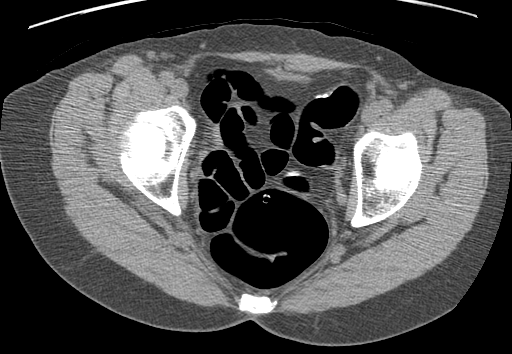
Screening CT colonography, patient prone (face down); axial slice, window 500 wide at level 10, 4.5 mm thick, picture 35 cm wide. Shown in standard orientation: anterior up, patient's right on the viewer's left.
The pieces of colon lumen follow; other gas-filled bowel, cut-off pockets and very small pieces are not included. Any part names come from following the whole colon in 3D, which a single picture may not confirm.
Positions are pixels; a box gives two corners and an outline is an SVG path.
Height: about 12 cm below the top of the iliac crests. 3 separate pieces of colon lumen.
Rectum near the sigmoid colon, near the midline, at outline M270 190L312 207L323 219L327 235L320 253L299 272L279 284L260 287L223 267L213 255L212 244L217 237L228 236L247 257L270 266L276 259L288 257L287 249H260L243 240L235 230L243 205Z: 3.9 cm wide, filled with gas. Sigmoid colon, on the patient's left, at x1=288 y1=174 x2=306 y2=188: 0.6 cm wide, no fluid. Sigmoid colon, on the patient's left, at outline M343 87L354 95L356 103L353 114L344 124L327 127L312 119L305 121L309 128L320 134L312 135L310 141L313 144L326 141L331 147L330 161L320 164L300 161L294 154V146L307 109L314 101L330 98L335 91Z: 2.0 cm wide, filled with gas.